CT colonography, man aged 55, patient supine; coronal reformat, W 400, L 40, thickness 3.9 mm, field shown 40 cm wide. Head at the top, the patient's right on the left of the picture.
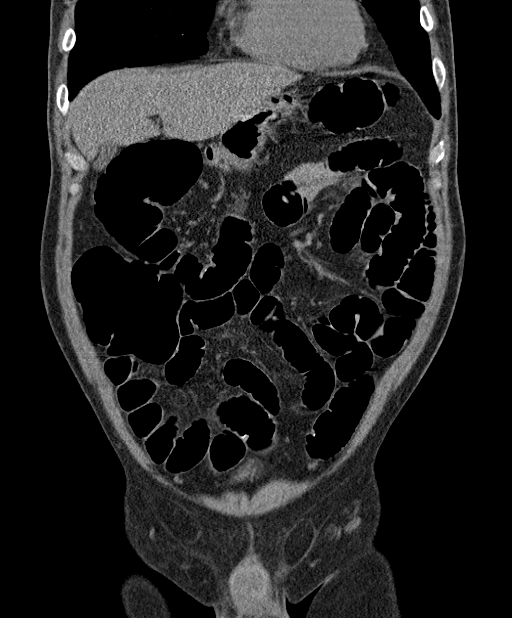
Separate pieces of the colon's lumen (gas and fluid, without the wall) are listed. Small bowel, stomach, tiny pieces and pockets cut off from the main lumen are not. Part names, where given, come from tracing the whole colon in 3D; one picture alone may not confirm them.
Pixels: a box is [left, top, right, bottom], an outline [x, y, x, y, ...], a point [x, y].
Colon lumen: 9 pieces.
1. Cecum near the ascending colon, on the patient's right: [72, 248, 179, 362]; 5.3 cm wide; gas-filled, no fluid.
2. Transverse colon, on the patient's right: outline [152, 141, 192, 144, 198, 151, 200, 170, 170, 203, 154, 200, 153, 193, 140, 198, 138, 203, 155, 208, 160, 219, 131, 248, 98, 215, 95, 196, 111, 163, 123, 160, 122, 151]; 4.4 cm wide; no fluid.
3. Transverse colon, on the patient's right: outline [161, 230, 168, 231, 172, 234, 174, 237, 174, 246, 157, 260, 141, 256, 137, 252, 137, 250]; 1.7 cm wide; gas-filled, no fluid.
4. Transverse colon, on the patient's right: [163, 255, 175, 267]; 0.6 cm wide; filled with gas.
5. Transverse colon, near the midline: outline [229, 221, 240, 222, 248, 228, 247, 237, 239, 238, 241, 243, 249, 248, 248, 262, 243, 272, 227, 289, 209, 297, 194, 298, 187, 290, 188, 279, 180, 276, 177, 266, 185, 257, 192, 259, 195, 267, 200, 266, 196, 275, 200, 284, 208, 269, 217, 267, 214, 249]; 2.5 cm wide; filled with gas.
6. Sigmoid colon, near the midline: outline [240, 398, 256, 406, 266, 416, 263, 420, 269, 422, 272, 426, 271, 435, 262, 444, 257, 446, 250, 443, 251, 435, 248, 432, 242, 433, 239, 429, 227, 424, 225, 408, 232, 401]; 2.3 cm wide; gas-filled, no fluid.
7. Sigmoid colon near the descending colon, on the patient's left: outline [362, 379, 367, 379, 370, 383, 370, 391, 348, 438, 331, 454, 323, 456, 312, 453, 307, 437, 316, 436, 317, 430, 314, 427, 321, 415, 327, 411, 334, 412, 330, 406, 338, 391, 350, 389, 353, 387, 351, 384]; 2.6 cm wide; no fluid.
8. Transverse colon near the splenic flexure, on the patient's left: [312, 80, 382, 131]; 3.1 cm wide; no fluid.
9. Splenic flexure, on the patient's left: [385, 86, 395, 101]; 0.7 cm wide; filled with gas.